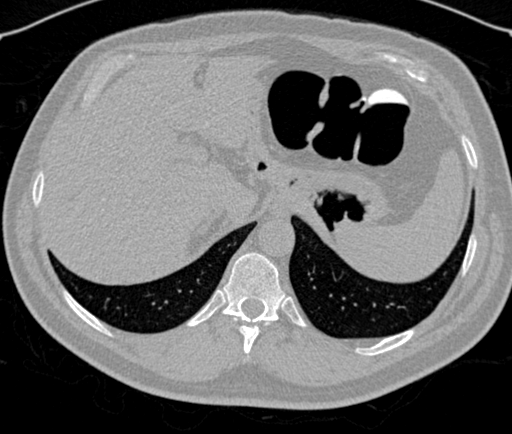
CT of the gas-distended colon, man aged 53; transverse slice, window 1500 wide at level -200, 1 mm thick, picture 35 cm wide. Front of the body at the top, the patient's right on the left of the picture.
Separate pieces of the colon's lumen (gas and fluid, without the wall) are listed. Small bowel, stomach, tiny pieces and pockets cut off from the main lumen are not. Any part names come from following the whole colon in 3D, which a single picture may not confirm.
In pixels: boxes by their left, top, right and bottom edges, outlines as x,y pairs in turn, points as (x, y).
The fluid lies against the front wall of the bowel, so the patient is prone (lying on the front).
Level: about 19 cm above the iliac crests. One piece of colon lumen.
1. Splenic flexure running into the transverse colon, on the patient's left: (l=268, t=71, r=408, b=164); 3.4 cm wide; fluid fills about 5%, tagged (600 HU), up to 13 mm deep, fluid at (l=368, t=89, r=406, b=107).
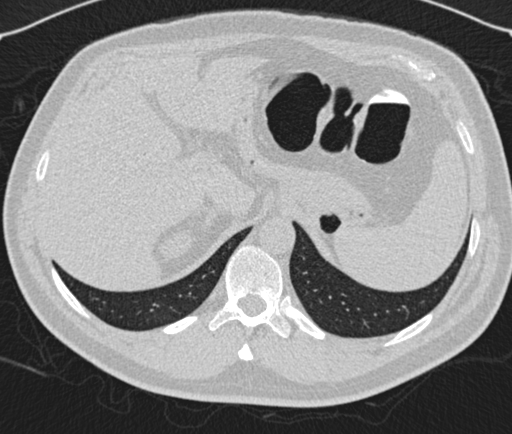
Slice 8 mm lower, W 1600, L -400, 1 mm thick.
Colon lumen: 3 pieces.
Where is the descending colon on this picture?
On the patient's left, (l=356, t=91, r=409, b=162), 2.7 cm wide, fluid fills about 15%, contrast-tagged, about 580 HU, up to 10 mm deep, fluid at (l=370, t=91, r=407, b=105).
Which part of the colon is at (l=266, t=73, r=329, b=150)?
Transverse colon near the splenic flexure, 3.3 cm wide, gas only.
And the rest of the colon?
Splenic flexure, on the patient's left, outline (341,88,348,91,351,99,350,104,343,112,345,118,357,104,361,104,361,106,351,119,352,125,349,145,346,143,340,150,332,151,324,148,320,141,323,131,335,116,336,94,338,89), 1.8 cm wide, filled with gas.
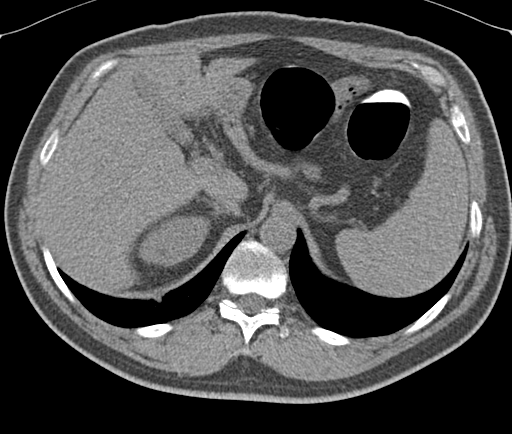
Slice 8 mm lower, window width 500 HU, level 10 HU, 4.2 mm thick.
2 separate pieces of colon lumen.
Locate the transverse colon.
On the patient's left, (l=261, t=69, r=333, b=147), 4.1 cm wide, filled with gas.
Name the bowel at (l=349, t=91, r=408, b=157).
Descending colon near the splenic flexure, 3.6 cm wide, about 15% fluid, tagged bright, near 620 HU, up to 10 mm deep, fluid at (l=364, t=91, r=407, b=105).